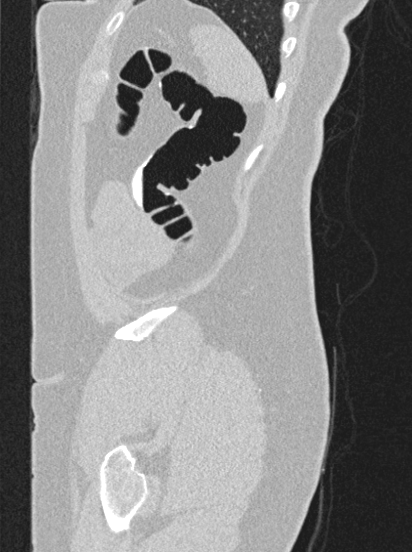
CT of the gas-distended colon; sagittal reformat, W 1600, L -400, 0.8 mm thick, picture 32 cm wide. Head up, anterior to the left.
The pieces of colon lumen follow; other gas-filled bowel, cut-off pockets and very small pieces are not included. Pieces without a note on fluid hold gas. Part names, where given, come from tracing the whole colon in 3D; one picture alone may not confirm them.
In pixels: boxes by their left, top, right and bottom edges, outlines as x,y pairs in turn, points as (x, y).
Position: prone (lying on the front), as the fluid layers on the anterior side.
The plane lies 10 cm left of the midline. Colon lumen: 6 pieces.
1. Left colic (splenic) flexure running into the transverse colon: outline (119,84,123,84,141,93,141,97,135,101,138,110,133,124,124,133,121,133,119,131,119,128,123,123,121,117,122,115,127,116,128,114,120,106,118,101,117,96,119,94); 1.4 cm wide.
2. Left colic (splenic) flexure: outline (138,51,142,51,142,54,151,72,151,78,144,87,138,86,137,84,122,78,120,75,127,62); 1.9 cm wide.
3. Descending colon near the left colic (splenic) flexure: outline (173,72,190,77,215,98,237,102,245,122,239,132,232,133,239,142,228,156,215,160,210,155,209,164,195,163,199,172,191,179,185,178,184,188,159,181,155,187,166,199,170,196,174,200,146,211,140,208,132,191,136,170,176,132,194,128,203,110,196,109,185,120,180,114,184,101,176,110,172,108,163,95,162,79); 3.1 cm wide; fluid fills about 5%, contrast-tagged, about 720 HU, fluid at (l=131, t=159, r=150, b=208).
4. Left colic (splenic) flexure: (l=149, t=50, r=170, b=72); 1.3 cm wide.
5. Descending colon: outline (178,205,182,209,182,213,167,219,162,223,158,223,153,219,152,217,155,214,170,207); 0.9 cm wide.
6. Descending colon: outline (184,217,188,219,191,227,177,238,170,237,167,234,165,227); 1.2 cm wide.